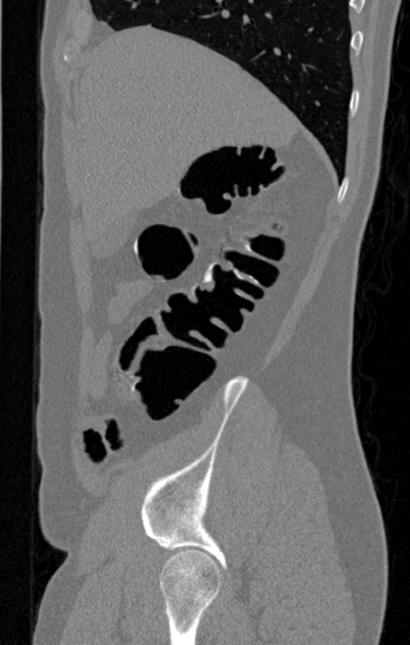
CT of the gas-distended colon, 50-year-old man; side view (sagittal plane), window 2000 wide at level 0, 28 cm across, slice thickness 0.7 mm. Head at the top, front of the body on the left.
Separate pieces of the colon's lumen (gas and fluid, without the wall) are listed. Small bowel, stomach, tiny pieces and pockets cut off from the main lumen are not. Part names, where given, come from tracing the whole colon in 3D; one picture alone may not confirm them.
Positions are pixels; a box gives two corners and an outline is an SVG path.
The fluid lies against the front wall of the bowel, so the patient is prone (lying on the front).
The plane lies 10 cm right of the midline. Colon lumen: 6 pieces.
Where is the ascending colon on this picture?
Outline M228 252H236L271 264L278 271L275 280L267 286L262 284L253 275L235 267L234 263L226 258V254Z, 1.4 cm wide, filled with gas; x1=250 y1=235 x2=283 y2=259, 1.4 cm wide, gas-filled, no fluid.
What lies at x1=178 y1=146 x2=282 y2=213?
Hepatic flexure, 2.9 cm wide, filled with gas.
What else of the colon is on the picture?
Cecum, outline M169 346L206 354L214 361V367L183 399L173 400L178 406L176 408L162 418L153 419L141 392L136 388L142 381L136 373L147 351L161 352Z, 3.5 cm wide, no fluid.
Transverse colon, x1=139 y1=225 x2=192 y2=278, 3.3 cm wide, filled with gas.
Cecum near the ascending colon, outline M211 263L222 271H231L240 281L258 287L262 296L255 298L233 286L232 291L250 301L253 307L250 311L245 307L238 309L242 321L235 331L220 317H209L210 323L226 333L220 346L197 329H189L187 334L205 344L206 349L174 336L161 313L172 311L168 302L174 294L181 293L192 304H197V289L213 291L215 286L204 281Z, 2.0 cm wide, about 5% fluid, tagged (570 HU), up to 8 mm deep, fluid at x1=204 y1=263 x2=215 y2=284.